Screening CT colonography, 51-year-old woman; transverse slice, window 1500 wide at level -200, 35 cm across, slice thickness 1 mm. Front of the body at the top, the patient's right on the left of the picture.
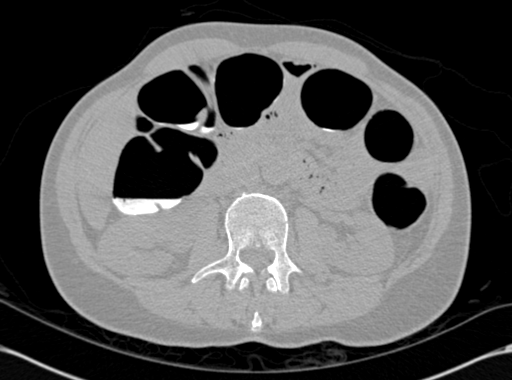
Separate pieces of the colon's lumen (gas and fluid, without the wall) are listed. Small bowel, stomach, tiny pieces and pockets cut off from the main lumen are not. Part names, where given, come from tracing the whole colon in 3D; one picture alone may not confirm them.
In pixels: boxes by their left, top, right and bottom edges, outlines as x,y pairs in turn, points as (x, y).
Position: supine (face up), as the fluid layers on the back side.
Height: about 6 cm above the iliac crests. Colon lumen: 7 pieces.
1. Ascending colon near the hepatic flexure, on the patient's right: (l=113, t=128, r=216, b=215); 4.2 cm wide; fluid fills about 15%, tagged (640 HU), up to 14 mm deep, fluid at (l=113, t=196, r=181, b=215).
2. Transverse colon near the hepatic flexure, on the patient's right: (l=138, t=71, r=206, b=129); 3.4 cm wide; 5% of it is fluid, tagged bright, near 830 HU, up to 6 mm deep, fluid at (l=178, t=121, r=199, b=129).
3. Transverse colon near the hepatic flexure, on the patient's right: (l=200, t=112, r=213, b=132); 0.6 cm wide; 40% of it is fluid, tagged bright, near 620 HU, up to 5 mm deep, fluid at (l=200, t=126, r=212, b=132).
4. Transverse colon, near the midline: (l=215, t=54, r=282, b=126); 4.1 cm wide; filled with gas.
5. Transverse colon, on the patient's left: (l=301, t=69, r=371, b=129); 3.9 cm wide; filled with gas.
6. Transverse colon, on the patient's left: (l=365, t=110, r=412, b=161); 3.2 cm wide; gas-filled, no fluid.
7. Descending colon, on the patient's left: (l=373, t=174, r=425, b=228); 2.7 cm wide; no fluid.
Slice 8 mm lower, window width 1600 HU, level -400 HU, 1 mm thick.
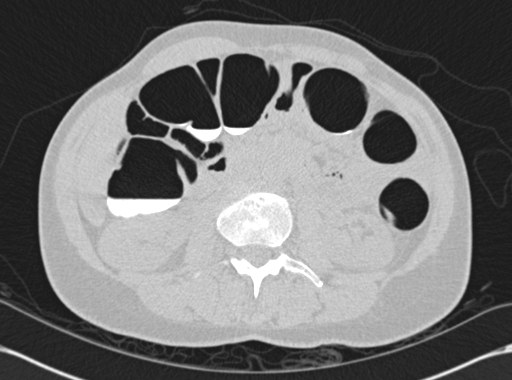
6 separate pieces of colon lumen.
1. Ascending colon, on the patient's right: (l=108, t=138, r=196, b=217); 4.1 cm wide; 25% of it is fluid, tagged (680 HU), up to 15 mm deep, fluid at (l=108, t=196, r=179, b=217).
2. Transverse colon near the hepatic flexure, on the patient's right: outline (236,54,261,59,267,73,273,67,278,76,276,89,259,117,252,128,242,133,222,130,214,138,204,140,191,131,192,119,166,121,151,114,140,99,140,92,149,81,188,66,204,85,219,125,223,125,224,61); 3.6 cm wide; fluid fills about 5%, tagged bright, near 860 HU, fluid at (l=190, t=124, r=251, b=140).
3. Transverse colon, on the patient's right: outline (209,59,218,60,218,67,215,77,215,86,213,94,209,89,197,65,198,62); 1.2 cm wide; gas-filled, no fluid.
4. Transverse colon, on the patient's left: (l=304, t=69, r=366, b=131); 3.8 cm wide; gas only.
5. Transverse colon, on the patient's left: (l=363, t=111, r=415, b=162); 3.1 cm wide; no fluid.
6. Descending colon, on the patient's left: (l=380, t=179, r=427, b=229); 2.6 cm wide; filled with gas.
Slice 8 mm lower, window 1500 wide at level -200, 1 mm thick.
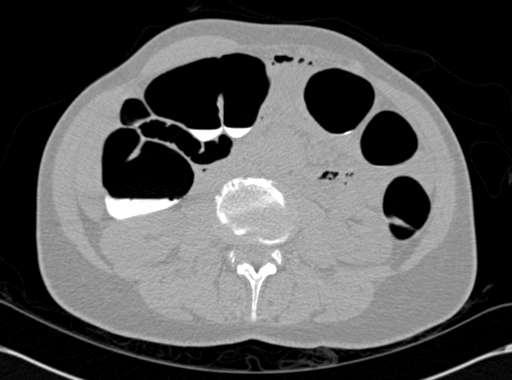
The open lumen of the colon shows in 6 places.
1. Ascending colon, on the patient's right: (l=103, t=128, r=193, b=218); 4.1 cm wide; fluid fills about 20%, tagged (710 HU), up to 16 mm deep, fluid at (l=107, t=195, r=179, b=218).
2. Transverse colon near the hepatic flexure, on the patient's right: (l=145, t=54, r=268, b=139); 5.1 cm wide; fluid fills about 5%, tagged bright, near 910 HU, up to 10 mm deep, fluid at (l=191, t=125, r=251, b=139).
3. Transverse colon, on the patient's left: (l=304, t=69, r=373, b=132); 4.0 cm wide; gas only.
4. Transverse colon, on the patient's left: (l=361, t=111, r=416, b=164); 3.4 cm wide; gas-filled, no fluid.
5. Descending colon, on the patient's left: (l=383, t=177, r=429, b=228); 2.7 cm wide; gas only.
6. Descending colon, on the patient's left: (l=390, t=225, r=414, b=238); 0.8 cm wide; gas-filled, no fluid.